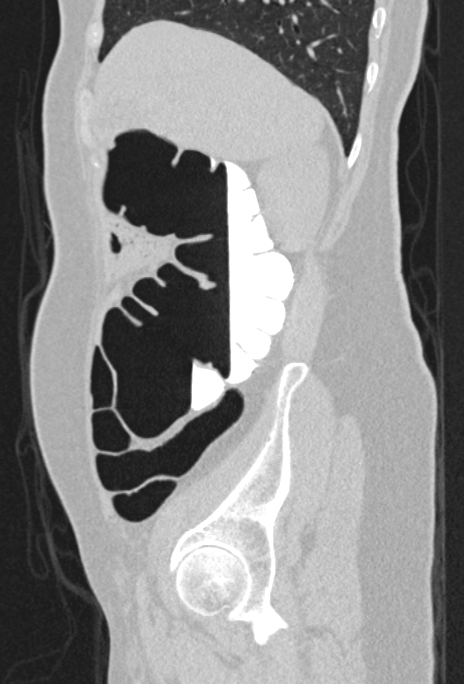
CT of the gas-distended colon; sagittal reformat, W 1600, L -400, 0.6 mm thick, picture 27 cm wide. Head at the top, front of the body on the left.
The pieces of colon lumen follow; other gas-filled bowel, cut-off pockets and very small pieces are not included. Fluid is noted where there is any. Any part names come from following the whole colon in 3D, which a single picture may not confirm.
Positions are pixels; a box gives two corners and an outline is an SVG path.
Position: supine, as the fluid layers on the posterior side.
The plane lies 7 cm right of the midline. The open lumen of the colon shows in one place.
1. Stretch from the hepatic flexure to the cecum: outline M135 131L173 145V168L185 150L206 156L211 173L225 162L237 165L255 193L257 216L272 242L254 254L282 255L293 280L281 302V328L270 336L267 353L253 359L249 376L229 379L211 361L193 357L192 365L223 381L220 394L148 437L133 432L116 407L118 374L102 344L106 315L118 309L141 326L122 305L131 298L157 317L159 311L133 289L143 279L166 287L158 275L166 263L203 291L218 284L176 256L178 246L207 242L212 232L184 238L154 234L145 224L131 223L124 204L117 212L105 204L109 152L117 137Z; 4.8 cm wide; fluid fills about 30%, tagged (860 HU), up to 42 mm deep, fluid at x1=223 y1=162 x2=293 y2=379 and x1=187 y1=365 x2=223 y2=411.